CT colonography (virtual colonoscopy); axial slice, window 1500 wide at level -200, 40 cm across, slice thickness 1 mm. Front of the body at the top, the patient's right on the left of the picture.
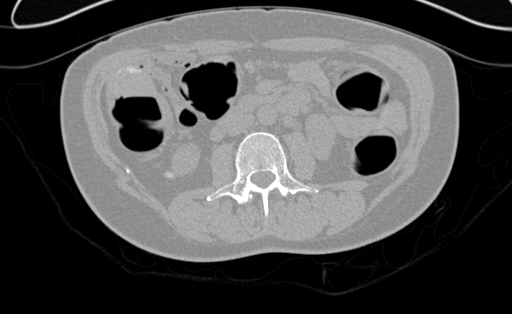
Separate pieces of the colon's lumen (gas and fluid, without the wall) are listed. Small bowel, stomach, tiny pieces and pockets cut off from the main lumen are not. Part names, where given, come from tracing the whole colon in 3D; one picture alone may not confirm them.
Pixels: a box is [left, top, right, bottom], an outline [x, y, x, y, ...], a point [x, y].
Position: prone (face down), as the fluid layers on the anterior side.
Height: about 6 cm above the iliac crests. Colon lumen: 4 pieces.
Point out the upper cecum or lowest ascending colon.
On the patient's right, [108, 63, 162, 150], 3.6 cm wide, fluid fills about 40%, untagged (70 HU), up to 39 mm deep, fluid at [108, 63, 154, 112].
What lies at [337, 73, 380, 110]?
Transverse colon, 2.6 cm wide, gas only.
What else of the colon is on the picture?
Transverse colon near the hepatic flexure, on the patient's right, [183, 63, 236, 118], 3.3 cm wide, gas-filled, no fluid.
Descending colon, on the patient's left, [355, 136, 395, 174], 2.7 cm wide, gas-filled, no fluid.
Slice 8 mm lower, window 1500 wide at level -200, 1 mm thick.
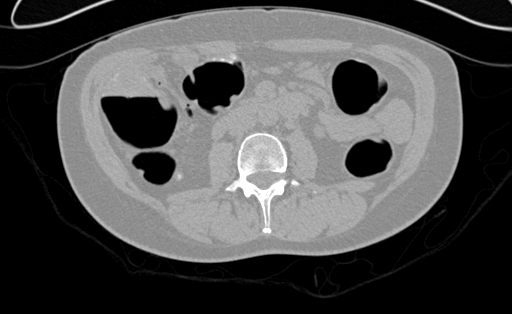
The open lumen of the colon shows in 5 places.
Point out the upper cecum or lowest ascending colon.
On the patient's right, [101, 70, 176, 147], 4.2 cm wide, 25% of it is fluid, untagged (60 HU), up to 23 mm deep, fluid at [101, 70, 155, 98].
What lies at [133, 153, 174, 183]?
Cecum, 2.2 cm wide, gas-filled, no fluid.
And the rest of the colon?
Transverse colon, on the patient's right, outline [230, 55, 235, 56, 236, 60, 232, 64, 242, 73, 242, 88, 238, 93, 229, 96, 227, 105, 214, 105, 210, 111, 201, 106, 196, 97, 190, 98, 186, 94, 183, 88, 184, 80, 188, 76, 194, 84, 196, 68, 208, 63, 210, 58], 3.2 cm wide, 10% of it is fluid, near 190 HU, up to 8 mm deep, fluid at [209, 55, 236, 64].
Transverse colon, on the patient's left, [333, 60, 386, 114], 3.5 cm wide, filled with gas.
Descending colon, on the patient's left, [346, 140, 391, 176], 2.6 cm wide, gas-filled, no fluid.
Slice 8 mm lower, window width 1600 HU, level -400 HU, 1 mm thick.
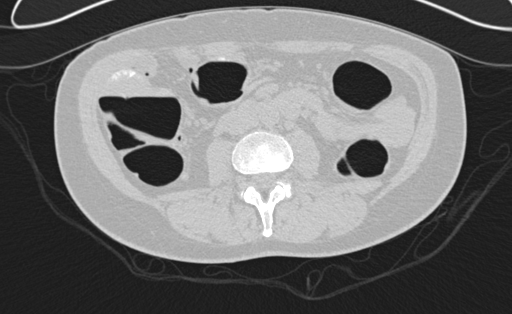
7 separate pieces of colon lumen.
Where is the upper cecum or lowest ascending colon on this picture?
On the patient's right, [99, 70, 180, 138], 3.7 cm wide, 35% of it is fluid, untagged (70 HU), up to 23 mm deep, fluid at [100, 70, 175, 99]; on the patient's right, outline [109, 125, 117, 126, 123, 131, 130, 134, 134, 139, 143, 143, 118, 149, 112, 141, 113, 137, 108, 126], 1.4 cm wide, filled with gas.
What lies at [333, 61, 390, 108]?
Transverse colon, 3.4 cm wide, gas only.
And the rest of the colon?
Cecum, on the patient's right, [124, 146, 182, 185], 3.0 cm wide, filled with gas.
Transverse colon, on the patient's right, [192, 54, 245, 102], 3.3 cm wide, 10% of it is fluid, untagged (60 HU), up to 8 mm deep, fluid at [209, 54, 244, 63].
Descending colon, on the patient's left, [338, 160, 349, 173], 0.7 cm wide, gas only.
Descending colon, on the patient's left, [346, 140, 386, 176], 2.8 cm wide, gas only.